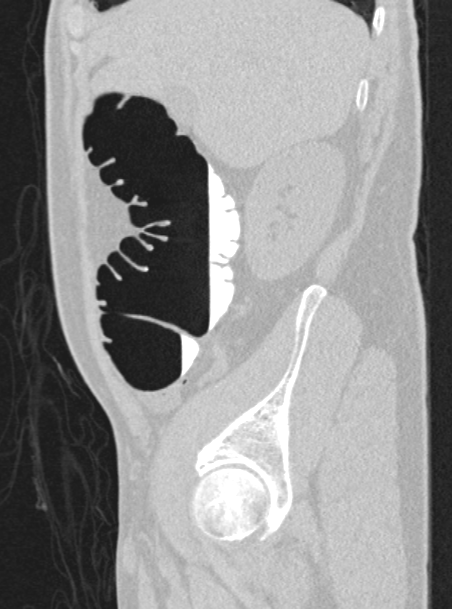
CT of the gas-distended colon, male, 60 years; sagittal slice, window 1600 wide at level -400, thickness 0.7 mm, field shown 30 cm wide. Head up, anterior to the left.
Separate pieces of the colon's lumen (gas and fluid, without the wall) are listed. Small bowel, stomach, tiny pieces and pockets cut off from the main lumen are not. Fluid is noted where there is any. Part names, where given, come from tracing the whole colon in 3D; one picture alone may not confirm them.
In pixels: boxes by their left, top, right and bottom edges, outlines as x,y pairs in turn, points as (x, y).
The fluid lies against the back wall of the bowel, so the patient is supine (lying on the back).
The plane lies 9 cm right of the midline. One piece of colon lumen.
1. Stretch from the ascending colon to the cecum: outline (115,93,121,94,116,109,131,97,163,106,174,134,187,137,211,164,238,216,236,250,213,261,230,267,233,291,210,330,197,336,154,316,122,314,197,345,182,379,157,389,136,388,117,367,104,345,113,341,101,322,106,311,100,307,107,301,97,297,103,264,117,281,123,278,108,262,113,252,140,272,149,269,123,253,121,241,135,238,150,252,154,246,140,234,167,241,166,234,145,229,172,222,133,224,131,205,148,202,139,201,137,193,129,201,115,195,111,188,124,179,107,184,100,170,116,158,94,165,93,147,85,149,84,125,96,100); 5.0 cm wide; fluid fills about 15%, contrast-tagged, about 800 HU, up to 22 mm deep, fluid at (l=207, t=164, r=239, b=330) and (l=178, t=336, r=198, b=379).